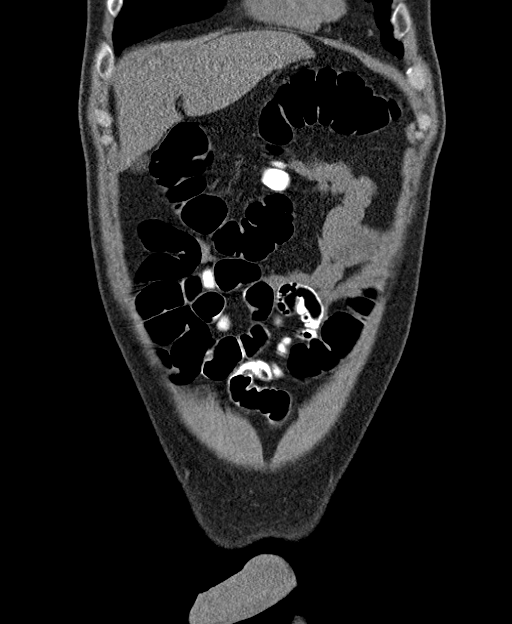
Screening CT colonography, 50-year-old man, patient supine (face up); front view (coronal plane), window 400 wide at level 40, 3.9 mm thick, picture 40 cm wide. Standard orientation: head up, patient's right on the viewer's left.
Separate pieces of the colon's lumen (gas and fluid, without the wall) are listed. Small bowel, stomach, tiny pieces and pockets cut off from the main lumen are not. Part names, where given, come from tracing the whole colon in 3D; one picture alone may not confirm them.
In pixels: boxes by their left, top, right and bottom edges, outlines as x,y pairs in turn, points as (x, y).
9 separate pieces of colon lumen.
Hepatic flexure, on the patient's right, at outline (182,123,196,126,205,137,204,150,193,154,186,161,187,164,198,163,202,171,180,174,174,182,164,184,162,179,154,175,150,169,151,164,159,165,162,161,158,157,153,159,152,157,160,150,171,131): 2.6 cm wide, gas-filled, no fluid. Transverse colon near the hepatic flexure, on the patient's right, at outline (192,178,201,178,203,180,204,185,202,190,187,198,172,200,170,196,172,190,177,188,183,182): 1.2 cm wide, gas-filled, no fluid. Transverse colon near the hepatic flexure, on the patient's right, at (l=182, t=196, r=225, b=232): 2.5 cm wide, gas-filled, no fluid. Transverse colon, near the midline, at outline (273,196,284,197,290,206,290,210,279,209,283,214,291,216,289,222,292,230,286,239,281,242,274,240,273,248,256,259,246,257,241,247,238,255,236,249,232,253,225,253,216,247,218,238,229,222,236,224,241,236,246,233,242,220,257,228,259,224,252,221,246,212,256,203,266,207,267,200): 2.3 cm wide, gas only. Transverse colon, near the midline, at outline (270,102,273,103,277,108,278,115,288,126,290,131,289,138,281,143,267,139,261,131,263,111,269,107): 1.9 cm wide, no fluid. Transverse colon, near the midline, at (l=262, t=164, r=288, b=188): 1.6 cm wide, filled with fluid, contrast-tagged, about 820 HU. Transverse colon near the left colic (splenic) flexure, on the patient's left, at (l=277, t=70, r=387, b=132): 3.4 cm wide, gas-filled, no fluid. Sigmoid colon, on the patient's left, at outline (338,314,347,316,358,323,351,343,341,355,335,356,335,361,331,365,325,368,320,367,318,371,308,374,293,371,290,367,291,355,296,346,302,345,310,350,311,342,316,340,328,352,334,352,332,346,323,338,323,328): 2.4 cm wide, no fluid. Sigmoid colon, on the patient's left, at (l=360, t=300, r=369, b=312): 0.7 cm wide, gas only.